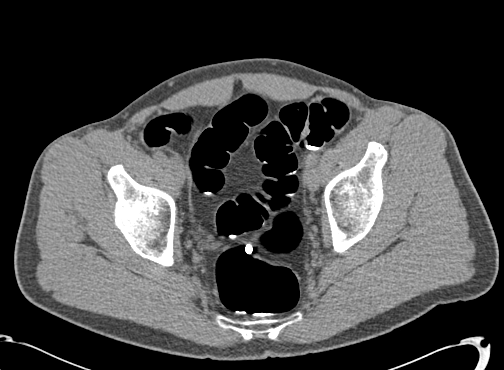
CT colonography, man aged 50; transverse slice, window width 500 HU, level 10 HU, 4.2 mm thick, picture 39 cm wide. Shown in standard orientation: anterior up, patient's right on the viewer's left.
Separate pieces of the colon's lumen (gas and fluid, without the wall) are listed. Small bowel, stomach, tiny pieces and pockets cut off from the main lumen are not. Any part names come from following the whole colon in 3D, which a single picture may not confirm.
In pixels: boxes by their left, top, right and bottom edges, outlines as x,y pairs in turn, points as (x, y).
The fluid lies against the posterior wall of the bowel, so the patient is supine (face up).
Height: about 13 cm below the iliac crests. Colon lumen: 7 pieces.
1. Sigmoid colon, near the midline: outline (246,96,261,100,265,114,254,124,244,119,240,121,247,132,233,150,224,150,228,159,223,166,207,163,200,166,204,170,218,171,223,180,216,190,204,190,194,176,191,164,193,149,206,130,216,130,214,117); 2.3 cm wide; gas-filled, no fluid.
2. Sigmoid colon, near the midline: (l=217, t=196, r=266, b=234); 2.1 cm wide; gas only.
3. Rectum, near the midline: (l=217, t=247, r=298, b=317); 4.0 cm wide; 5% of it is fluid, about 190 HU, up to 5 mm deep, fluid at (l=248, t=311, r=280, b=317).
4. Sigmoid colon, near the midline: outline (272,122,281,126,289,140,283,144,285,148,291,148,285,154,287,156,293,154,296,160,296,167,282,174,284,178,293,176,296,180,294,190,282,193,287,198,286,200,277,199,266,190,265,186,268,182,278,183,280,179,265,172,264,167,269,162,258,157,255,148,255,141,258,137,266,138,268,136,265,129); 1.9 cm wide; gas only.
5. Sigmoid colon near the rectum, on the patient's left: (l=265, t=215, r=300, b=249); 2.1 cm wide; gas-filled, no fluid.
6. Sigmoid colon, on the patient's left: outline (294,104,298,104,294,108,294,110,298,113,304,107,306,108,305,118,296,140,294,140,289,126,282,120,280,116,281,111,285,107); 1.3 cm wide; gas only.
7. Sigmoid colon, on the patient's left: outline (327,99,344,105,347,109,347,118,339,126,330,123,328,127,332,131,332,134,328,139,323,139,320,145,308,144,308,136,312,131,310,127,311,105,319,105,322,113,326,114,328,112,328,107,323,102); 1.6 cm wide; gas-filled; some tagged residue lies along the wall.